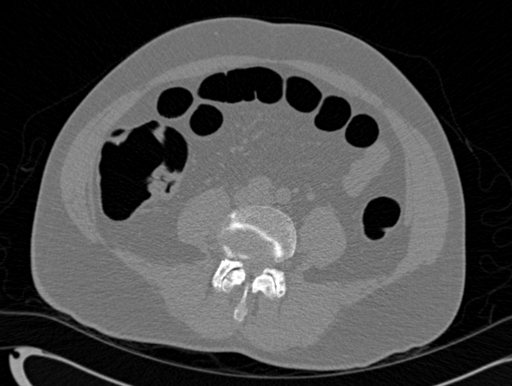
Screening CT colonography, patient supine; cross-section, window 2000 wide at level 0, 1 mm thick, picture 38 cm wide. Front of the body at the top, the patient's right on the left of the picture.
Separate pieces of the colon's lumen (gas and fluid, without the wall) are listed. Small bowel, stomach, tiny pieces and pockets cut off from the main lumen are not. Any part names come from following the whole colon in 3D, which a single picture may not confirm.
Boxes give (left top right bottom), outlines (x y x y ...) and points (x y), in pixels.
Height: at the top of the iliac crests. 2 separate pieces of colon lumen.
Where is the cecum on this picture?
On the patient's right, outline (151 121 157 125 150 132 162 145 167 127 182 137 186 146 184 164 181 170 171 171 163 160 145 178 149 196 127 217 111 218 102 202 102 149 107 142 118 146 134 129), 3.5 cm wide, filled with gas.
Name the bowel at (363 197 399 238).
Descending colon near the sigmoid colon, 2.2 cm wide, gas only.
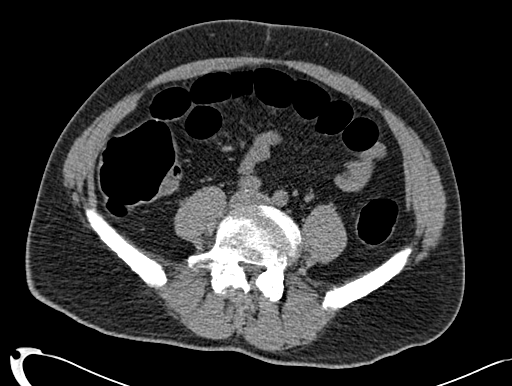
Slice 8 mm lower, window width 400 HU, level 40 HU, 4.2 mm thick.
The open lumen of the colon shows in 2 places.
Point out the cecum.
On the patient's right, outline (153 121 167 128 172 161 148 199 117 201 123 212 115 213 108 207 111 196 102 185 105 152 111 141), 4.3 cm wide, filled with gas.
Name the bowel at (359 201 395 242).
Descending colon near the sigmoid colon, 2.2 cm wide, no fluid.
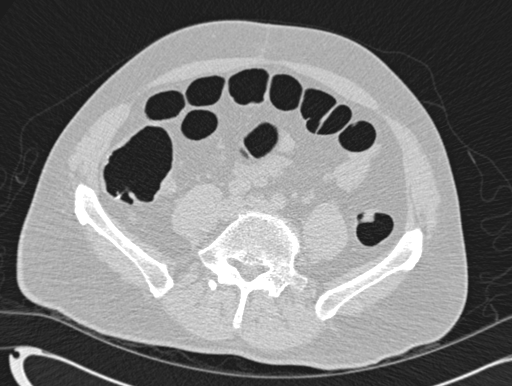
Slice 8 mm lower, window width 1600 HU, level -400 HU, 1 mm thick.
The open lumen of the colon shows in 3 places.
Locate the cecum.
On the patient's right, (104 127 171 200), 3.8 cm wide, gas only.
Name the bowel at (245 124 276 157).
Sigmoid colon, 1.9 cm wide, gas-filled, no fluid.
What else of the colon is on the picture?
Sigmoid-descending junction, on the patient's left, (357 213 392 245), 1.6 cm wide, filled with gas.